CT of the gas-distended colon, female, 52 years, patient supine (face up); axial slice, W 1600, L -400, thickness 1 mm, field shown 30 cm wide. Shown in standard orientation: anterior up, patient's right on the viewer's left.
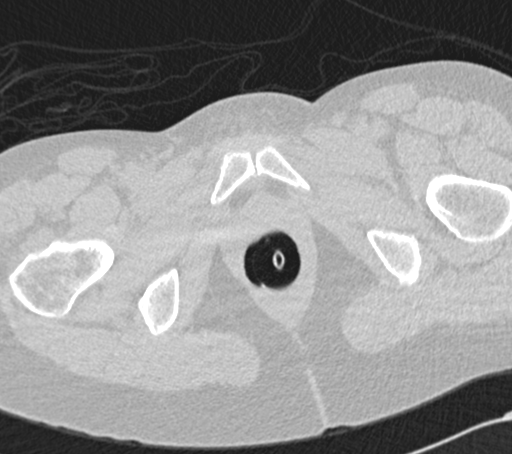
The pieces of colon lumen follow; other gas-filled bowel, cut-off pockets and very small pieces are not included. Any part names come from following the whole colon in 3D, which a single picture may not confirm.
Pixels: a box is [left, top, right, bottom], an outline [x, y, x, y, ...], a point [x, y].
The slice lies about 17 cm below the top of the iliac crests. One piece of colon lumen.
| Part | Side | Place | Width | Content |
| --- | --- | --- | --- | --- |
| rectum | near the midline | [245, 234, 299, 286] | 2.7 cm | gas only |